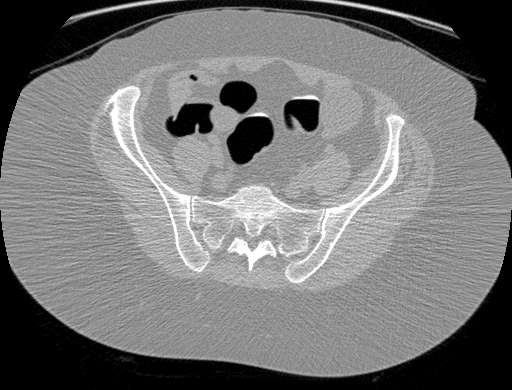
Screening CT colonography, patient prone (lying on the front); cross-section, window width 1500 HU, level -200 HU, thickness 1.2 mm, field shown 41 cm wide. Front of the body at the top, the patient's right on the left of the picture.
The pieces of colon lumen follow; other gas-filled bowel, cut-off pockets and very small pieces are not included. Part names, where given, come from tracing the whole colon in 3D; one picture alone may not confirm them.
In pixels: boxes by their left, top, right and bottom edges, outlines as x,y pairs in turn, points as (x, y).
Level: about 5 cm below the iliac crests. 2 separate pieces of colon lumen.
Sigmoid colon, near the midline, at (l=227, t=113, r=272, b=163): 2.6 cm wide, a little fluid, tagged (540 HU), up to 4 mm deep, fluid at (l=255, t=113, r=265, b=117). Sigmoid colon, on the patient's left, at (l=285, t=95, r=318, b=130): 2.0 cm wide, fluid fills about 10%, tagged bright, near 610 HU, up to 5 mm deep, fluid at (l=301, t=95, r=317, b=100).
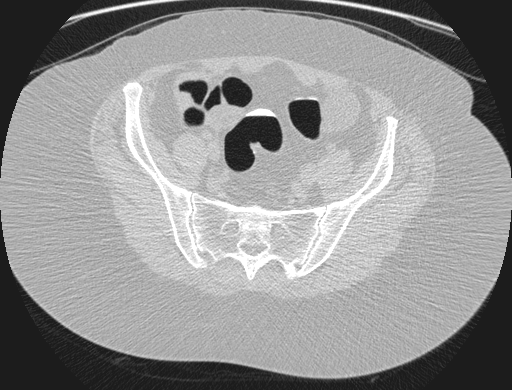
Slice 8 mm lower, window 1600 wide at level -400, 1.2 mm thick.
The open lumen of the colon shows in 2 places.
Sigmoid colon, near the midline, at outline (258,109,273,113,281,134,279,147,275,150,268,149,258,140,250,140,248,146,254,158,252,163,242,170,233,169,225,158,225,138,248,112): 2.5 cm wide, fluid fills about 10%, tagged bright, near 940 HU, up to 6 mm deep, fluid at (l=246, t=109, r=273, b=116). Sigmoid colon, on the patient's left, at (l=289, t=97, r=320, b=138): 2.3 cm wide, gas-filled, no fluid.
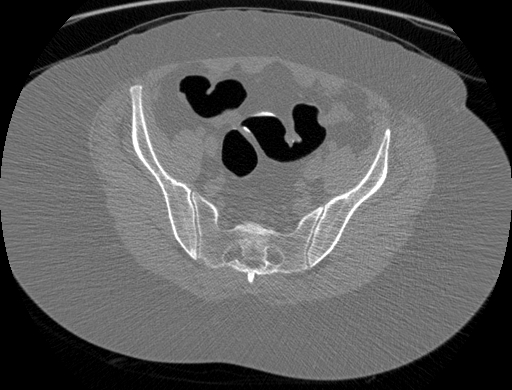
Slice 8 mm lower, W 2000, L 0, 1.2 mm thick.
Colon lumen: 2 pieces.
Sigmoid colon, near the midline, at (l=222, t=130, r=256, b=175): 2.5 cm wide, filled with gas. Sigmoid colon, near the midline, at outline (301,104,316,109,316,121,325,134,314,149,295,159,281,161,270,157,252,131,242,124,255,113,271,112,283,126,283,140,291,148,294,143,302,141,295,130,293,117,294,108): 2.3 cm wide, 5% of it is fluid, tagged bright, near 700 HU, up to 6 mm deep, fluid at (l=253, t=111, r=274, b=117).